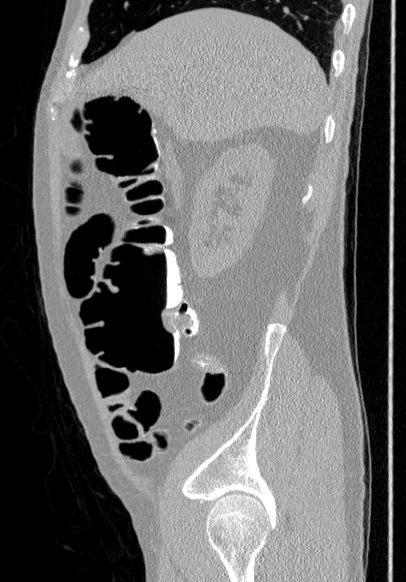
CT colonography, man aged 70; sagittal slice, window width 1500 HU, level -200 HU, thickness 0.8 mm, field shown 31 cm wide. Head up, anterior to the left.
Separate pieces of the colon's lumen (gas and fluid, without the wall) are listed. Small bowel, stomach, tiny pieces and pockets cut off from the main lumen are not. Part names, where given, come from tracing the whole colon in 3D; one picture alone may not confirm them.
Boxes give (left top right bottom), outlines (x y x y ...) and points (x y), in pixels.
The fluid lies against the posterior wall of the bowel, so the patient is supine (face up).
The plane lies 9 cm right of the midline. Colon lumen: 7 pieces.
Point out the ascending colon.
Right colic (hepatic) flexure running into the ascending colon, (84 96 160 176), 3.9 cm wide, under 5% fluid, contrast-tagged, about 400 HU, fluid at (153 139 160 153); ascending colon near the cecum, (123 226 172 243), 1.4 cm wide, 20% of it is fluid, tagged bright, near 1000 HU, up to 9 mm deep, fluid at (162 226 172 243); outline (149 181 158 182 161 185 161 192 151 193 139 197 138 199 128 199 127 192 129 190 136 188), 1.0 cm wide, gas-filled, no fluid; (131 200 162 214), 1.0 cm wide, filled with gas.
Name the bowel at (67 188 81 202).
Transverse colon, 0.9 cm wide, no fluid.
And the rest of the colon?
Right colic (hepatic) flexure, (72 114 80 128), 0.6 cm wide, filled with gas.
Cecum near the ascending colon, (80 244 181 372), 4.9 cm wide, about 10% fluid, contrast-tagged, about 1070 HU, up to 14 mm deep, fluid at (164 250 181 308) and (162 323 179 360).